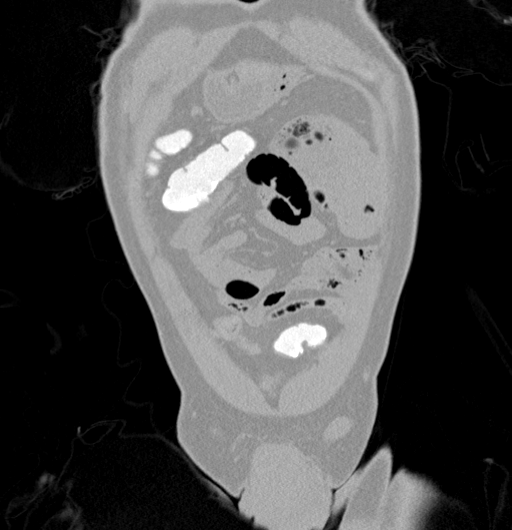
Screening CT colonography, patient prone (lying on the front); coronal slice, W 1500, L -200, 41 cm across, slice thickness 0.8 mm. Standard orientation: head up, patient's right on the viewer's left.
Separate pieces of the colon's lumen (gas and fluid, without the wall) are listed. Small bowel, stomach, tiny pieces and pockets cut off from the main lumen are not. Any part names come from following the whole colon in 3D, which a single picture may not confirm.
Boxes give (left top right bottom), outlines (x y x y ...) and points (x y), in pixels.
Colon lumen: 5 pieces.
Transverse colon, on the patient's right, at (145 163 159 175): 0.9 cm wide, fluid-filled, almost no gas, contrast-tagged, about 320 HU. Transverse colon, on the patient's right, at outline (179 130 186 130 191 133 191 140 188 144 175 153 163 153 160 159 151 159 150 153 159 151 159 149 155 145 155 141 163 136 169 135): 1.6 cm wide, fluid-filled, almost no gas, tagged bright, near 490 HU. Transverse colon, on the patient's right, at outline (237 131 250 136 254 146 218 184 208 199 188 210 166 208 162 204 162 196 174 182 177 173 188 171 213 149 227 151 222 140): 2.9 cm wide, fluid-filled, almost no gas, contrast-tagged, about 500 HU. Sigmoid colon, near the midline, at outline (292 325 292 333 295 338 295 342 304 348 303 352 294 356 278 352 273 347 275 341 280 336 281 332): 1.6 cm wide, filled with fluid, tagged bright, near 540 HU. Sigmoid colon, on the patient's left, at (297 323 326 347): 1.8 cm wide, fluid-filled, almost no gas, tagged bright, near 530 HU.